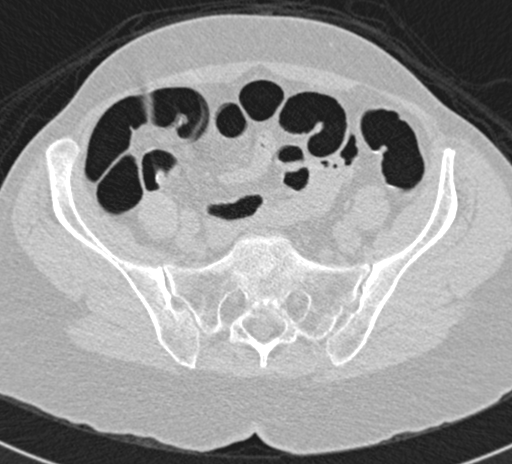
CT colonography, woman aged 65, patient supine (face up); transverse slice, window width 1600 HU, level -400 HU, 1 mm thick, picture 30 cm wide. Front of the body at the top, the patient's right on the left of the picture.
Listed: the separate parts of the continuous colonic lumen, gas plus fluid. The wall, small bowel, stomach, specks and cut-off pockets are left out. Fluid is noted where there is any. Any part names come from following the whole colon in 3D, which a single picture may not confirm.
Positions are pixels; a box gives two corners and an outline is an SVG path.
The slice lies about 6 cm below the iliac crests. Colon lumen: one piece.
1. Junction of the sigmoid and descending colon, on the patient's left: outline M378 110L396 113L397 118L414 135L423 169L420 178L410 187L404 188L387 181L382 163L388 147L381 144L373 149L365 138L362 130L363 117L368 112Z; 2.3 cm wide.